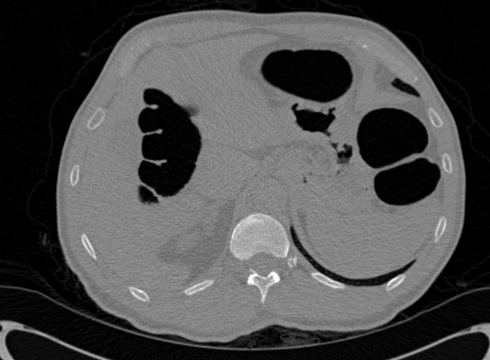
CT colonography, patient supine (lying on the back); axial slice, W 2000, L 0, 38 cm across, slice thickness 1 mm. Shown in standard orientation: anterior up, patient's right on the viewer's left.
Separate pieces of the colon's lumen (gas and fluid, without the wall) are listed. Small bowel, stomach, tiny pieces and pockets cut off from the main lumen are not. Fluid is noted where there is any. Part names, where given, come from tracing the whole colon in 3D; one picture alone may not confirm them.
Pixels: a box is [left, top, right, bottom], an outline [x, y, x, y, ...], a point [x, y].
Height: about 14 cm above the iliac crests. The open lumen of the colon shows in 5 places.
Transverse colon running into the hepatic flexure, on the patient's right, at [139, 89, 200, 195]: 3.2 cm wide. Hepatic flexure running into the ascending colon, on the patient's right, at [140, 187, 156, 201]: 0.7 cm wide. Transverse colon, on the patient's left, at [262, 50, 351, 101]: 3.9 cm wide. Splenic flexure, on the patient's left, at [357, 109, 427, 167]: 4.2 cm wide. Descending colon near the splenic flexure, on the patient's left, at [375, 158, 439, 204]: 3.0 cm wide.